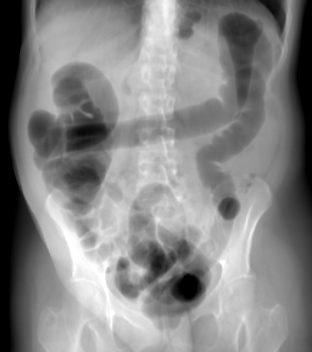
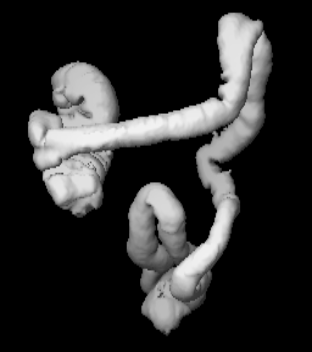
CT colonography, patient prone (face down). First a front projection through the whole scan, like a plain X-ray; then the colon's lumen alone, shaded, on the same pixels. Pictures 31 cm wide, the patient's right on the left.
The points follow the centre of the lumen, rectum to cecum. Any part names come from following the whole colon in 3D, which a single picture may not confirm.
In pixels: boxes by their left, top, right and bottom edges, outlines as x,y pairs in turn, points as (x, y).
Rectum: (168, 325), (179, 297), (178, 287), (162, 284).
Rectosigmoid region: (162, 284), (161, 259), (142, 245).
Sigmoid colon: (142, 245), (143, 212), (164, 201), (173, 234), (183, 251), (200, 276), (189, 289), (186, 275), (214, 247), (224, 220).
Junction of the sigmoid and descending colon: (224, 220), (230, 208), (221, 185), (210, 173).
Descending colon: (210, 173), (226, 147), (251, 119), (252, 82), (248, 46), (246, 36).
Left colic (splenic) flexure: (246, 36), (232, 33), (235, 62).
Transverse colon: (235, 62), (234, 100), (204, 118), (166, 127), (127, 135), (87, 139), (49, 145), (40, 124), (60, 133), (98, 128), (101, 100).
Right colic (hepatic) flexure: (101, 100), (76, 76), (75, 102).
Ascending colon: (75, 102), (94, 134), (94, 163).
Upper cecum or lowest ascending colon: (94, 163), (85, 179).
Cecum: (85, 179), (76, 181), (83, 185).
Centerline length 150 cm. Lumen volume: 1,050 mL gas, 20 mL fluid. The lumen is widest in the descending colon (3.4 cm). The splenic flexure is 15 cm and the hepatic flexure 10 cm above the iliac crests.